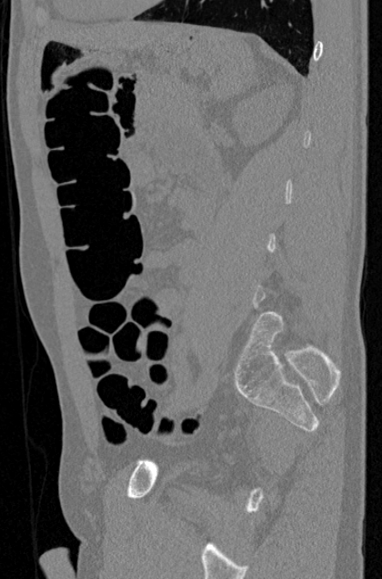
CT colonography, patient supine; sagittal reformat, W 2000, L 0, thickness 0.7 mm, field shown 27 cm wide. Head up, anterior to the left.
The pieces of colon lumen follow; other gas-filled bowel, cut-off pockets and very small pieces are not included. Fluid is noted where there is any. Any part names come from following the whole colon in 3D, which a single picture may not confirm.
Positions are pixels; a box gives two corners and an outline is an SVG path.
The plane lies 5 cm left of the midline. 6 separate pieces of colon lumen.
Transverse colon at outline M94 68L110 73L112 83L103 89L86 82L107 100L106 110L88 113L112 118L118 129L117 153L105 156L122 160L128 169V186L121 189L129 192L131 204L121 216L136 217L142 242L132 260L141 271L130 273L106 299L85 296L71 273L67 251L90 246L66 244L61 209L76 205H61L57 189L77 180L53 178L49 152L65 147H49L45 138L46 123L55 120L46 115L49 100L73 87L70 77Z: 3.7 cm wide. Sigmoid colon at outline M110 374L125 378L129 389L137 386L143 390L144 397L139 404L141 408L145 407L150 399L155 403L151 413L152 424L147 432H143L127 422L115 407L106 405L100 397L97 390L98 383Z: 2.1 cm wide. Sigmoid colon at x1=147 y1=331 x2=167 y2=360: 1.4 cm wide. Sigmoid colon at x1=150 y1=365 x2=166 y2=382: 1.1 cm wide. Sigmoid colon at x1=159 y1=419 x2=172 y2=431: 0.7 cm wide. Sigmoid colon at x1=182 y1=419 x2=197 y2=432: 0.8 cm wide.